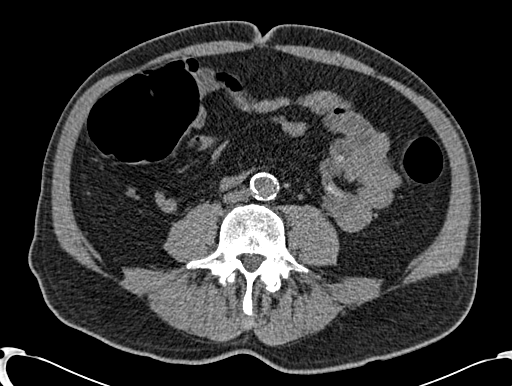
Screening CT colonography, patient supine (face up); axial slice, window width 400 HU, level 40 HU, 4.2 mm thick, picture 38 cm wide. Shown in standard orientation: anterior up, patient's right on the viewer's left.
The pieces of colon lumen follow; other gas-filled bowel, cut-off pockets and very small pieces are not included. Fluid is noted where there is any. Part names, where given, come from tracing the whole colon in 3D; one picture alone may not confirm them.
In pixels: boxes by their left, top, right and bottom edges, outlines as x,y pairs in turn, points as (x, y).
The slice lies about 1 cm above the iliac crests. 2 separate pieces of colon lumen.
1. Colon, on the patient's right: (l=88, t=68, r=197, b=160); 4.8 cm wide.
2. Colon, on the patient's left: (l=405, t=139, r=440, b=181); 2.6 cm wide.